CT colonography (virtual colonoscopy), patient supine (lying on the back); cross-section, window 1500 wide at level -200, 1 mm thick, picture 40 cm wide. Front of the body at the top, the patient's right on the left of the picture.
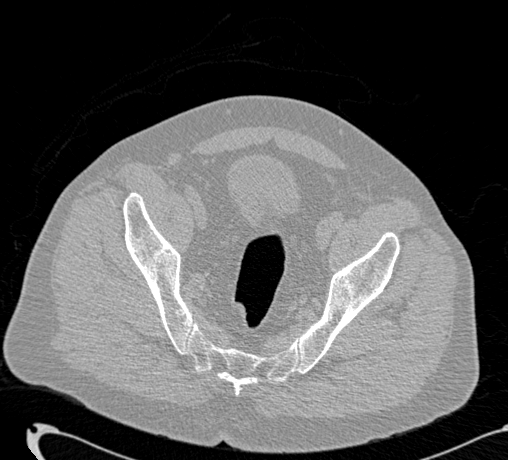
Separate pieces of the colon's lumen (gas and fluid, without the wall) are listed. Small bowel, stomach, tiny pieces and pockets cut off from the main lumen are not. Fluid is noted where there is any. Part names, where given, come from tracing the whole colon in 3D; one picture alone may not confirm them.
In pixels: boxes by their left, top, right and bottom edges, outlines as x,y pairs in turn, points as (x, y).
Level: about 9 cm below the iliac crests. The open lumen of the colon shows in one place.
1. Rectum near the sigmoid colon, near the midline: (l=236, t=236, r=284, b=326); 3.2 cm wide.